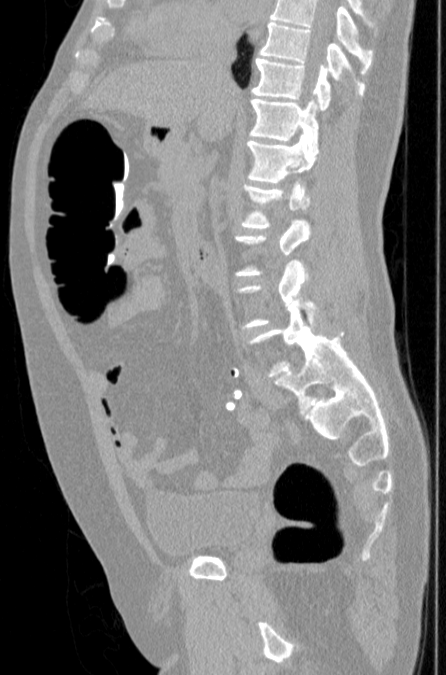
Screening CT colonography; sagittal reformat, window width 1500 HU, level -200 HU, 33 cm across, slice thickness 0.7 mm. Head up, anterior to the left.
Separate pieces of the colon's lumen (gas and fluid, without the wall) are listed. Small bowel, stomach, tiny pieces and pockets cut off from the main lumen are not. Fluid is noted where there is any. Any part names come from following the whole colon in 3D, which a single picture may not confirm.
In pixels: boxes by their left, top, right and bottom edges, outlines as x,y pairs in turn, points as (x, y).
The fluid lies against the back wall of the bowel, so the patient is supine.
The plane lies 2 cm right of the midline. 2 separate pieces of colon lumen.
| Part | Place | Width | Content |
| --- | --- | --- | --- |
| transverse colon | (l=46, t=119, r=128, b=322) | 5.0 cm | about 5% fluid, contrast-tagged, about 1180 HU, up to 9 mm deep, fluid at (l=123, t=154, r=128, b=178), (l=112, t=184, r=123, b=215) and (l=106, t=254, r=113, b=263) |
| rectum near the sigmoid colon | (l=273, t=464, r=342, b=562) | 4.0 cm | gas |